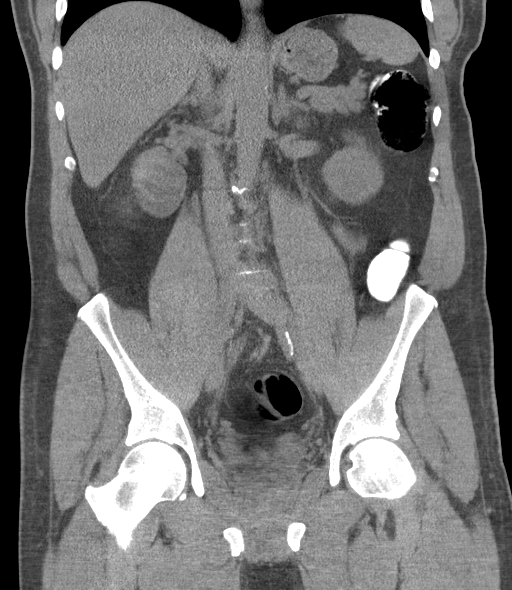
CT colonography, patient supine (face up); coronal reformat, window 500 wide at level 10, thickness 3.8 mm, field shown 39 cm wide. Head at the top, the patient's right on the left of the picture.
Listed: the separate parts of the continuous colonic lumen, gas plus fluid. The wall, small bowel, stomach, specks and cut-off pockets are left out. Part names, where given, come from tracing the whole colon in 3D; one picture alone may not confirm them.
In pixels: boxes by their left, top, right and bottom edges, outlines as x,y pairs in turn, points as (x, y).
3 separate pieces of colon lumen.
Upper rectum or lowest sigmoid colon, near the midline, at (l=268, t=377, r=300, b=413): 2.0 cm wide, gas only. Descending colon near the sigmoid colon, on the patient's left, at (l=368, t=241, r=407, b=301): 2.5 cm wide, fluid-filled, almost no gas, tagged bright, near 810 HU. Descending colon running into the splenic flexure, on the patient's left, at outline (403,73,408,77,409,75,423,93,425,102,422,106,424,110,420,113,424,114,421,117,425,120,423,131,412,148,394,147,383,137,381,116,391,114,394,105,383,98,375,104,374,95,378,91,372,87,377,78,383,75,389,75,383,84,386,87,390,83,388,82,393,83,396,77,400,80): 2.9 cm wide, both gas and fluid.